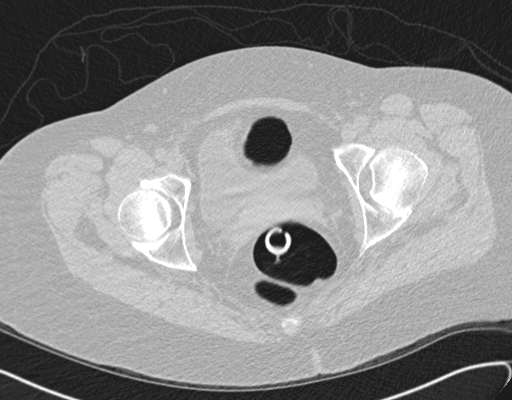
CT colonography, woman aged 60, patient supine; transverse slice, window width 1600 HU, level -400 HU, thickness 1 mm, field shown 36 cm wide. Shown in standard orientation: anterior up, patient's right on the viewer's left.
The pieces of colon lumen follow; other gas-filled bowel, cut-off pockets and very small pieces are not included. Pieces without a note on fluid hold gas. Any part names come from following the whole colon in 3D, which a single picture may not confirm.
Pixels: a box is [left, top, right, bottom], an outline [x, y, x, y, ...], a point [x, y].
Height: about 14 cm below the iliac crests. Colon lumen: 3 pieces.
1. Colon, near the midline: [245, 118, 290, 163]; 3.0 cm wide.
2. Rectum: [254, 224, 335, 284]; 3.1 cm wide; gas-filled; some tagged residue lies along the wall.
3. Colon, near the midline: outline [261, 282, 286, 288, 293, 293, 294, 297, 291, 301, 288, 301, 283, 304, 272, 301, 264, 297, 257, 291, 257, 285]; 1.2 cm wide.